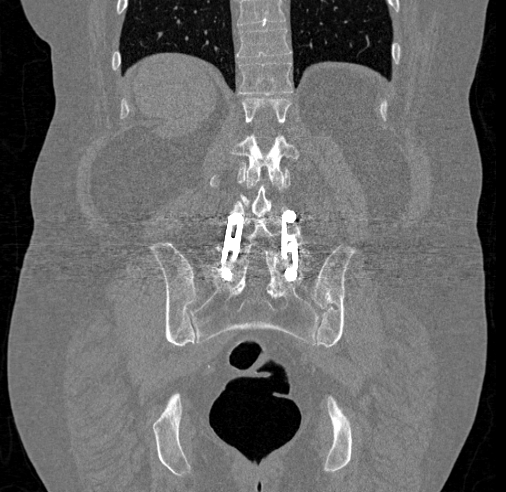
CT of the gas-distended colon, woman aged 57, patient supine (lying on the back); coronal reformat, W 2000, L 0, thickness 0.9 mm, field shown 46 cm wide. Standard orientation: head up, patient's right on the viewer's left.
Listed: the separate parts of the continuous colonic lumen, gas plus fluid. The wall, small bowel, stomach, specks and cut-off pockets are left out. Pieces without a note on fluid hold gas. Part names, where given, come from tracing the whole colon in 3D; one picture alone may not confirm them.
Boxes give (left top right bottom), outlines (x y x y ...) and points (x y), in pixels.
The open lumen of the colon shows in 2 places.
1. Rectum, across the midline: outline (270 362 282 368 288 384 287 393 271 394 292 400 300 420 291 438 258 462 221 438 209 417 215 400 228 383 241 377 268 378 273 374 271 371 258 371); 5.9 cm wide.
2. Rectosigmoid region, near the midline: (230 343 260 369); 2.0 cm wide.